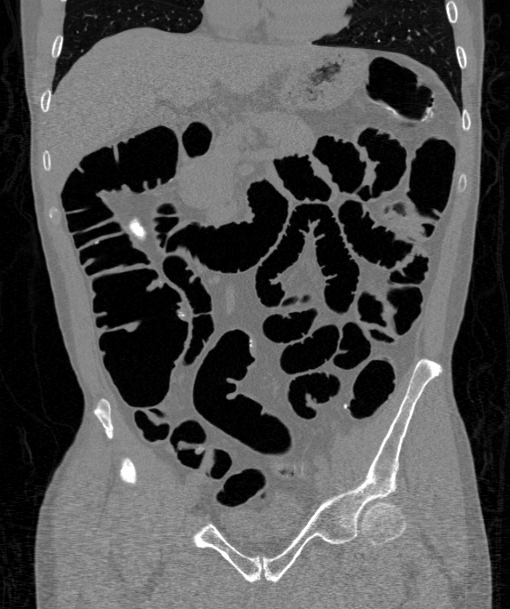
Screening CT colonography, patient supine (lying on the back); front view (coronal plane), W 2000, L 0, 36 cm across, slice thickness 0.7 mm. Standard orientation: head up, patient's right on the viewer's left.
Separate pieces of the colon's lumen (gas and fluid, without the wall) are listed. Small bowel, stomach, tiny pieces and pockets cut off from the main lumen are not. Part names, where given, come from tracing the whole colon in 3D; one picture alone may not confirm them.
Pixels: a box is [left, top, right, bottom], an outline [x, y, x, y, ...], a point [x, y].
The open lumen of the colon shows in 9 places.
Hepatic flexure running into the ascending colon, on the patient's right, at outline [159, 126, 169, 129, 177, 142, 173, 175, 164, 182, 158, 177, 154, 187, 149, 187, 144, 179, 143, 190, 138, 192, 126, 183, 118, 189, 96, 191, 94, 194, 111, 216, 70, 231, 67, 214, 88, 209, 66, 211, 61, 195, 71, 173, 75, 169, 84, 172, 80, 164, 83, 158, 101, 148, 112, 148, 117, 164, 119, 143, 126, 144]: 3.3 cm wide, no fluid. Ascending colon near the hepatic flexure, on the patient's right, at outline [112, 222, 118, 224, 120, 230, 98, 235, 89, 239, 78, 247, 76, 246, 74, 235, 85, 233, 94, 228, 99, 228]: 0.8 cm wide, gas-filled, no fluid. Ascending colon, on the patient's right, at outline [124, 234, 127, 235, 130, 246, 142, 252, 148, 263, 134, 262, 129, 265, 119, 263, 113, 267, 102, 268, 89, 275, 86, 272, 86, 268, 97, 259, 89, 257, 81, 263, 80, 251, 89, 246, 99, 244, 100, 241]: 2.0 cm wide, filled with gas. Cecum near the ascending colon, on the patient's right, at [93, 268, 187, 406]: 4.4 cm wide, gas only. Transverse colon, on the patient's right, at [128, 219, 145, 241]: 0.8 cm wide, filled with fluid, contrast-tagged, about 1040 HU. Sigmoid colon, near the midline, at outline [235, 330, 247, 335, 253, 361, 239, 380, 225, 378, 235, 386, 225, 398, 231, 400, 242, 395, 261, 406, 261, 416, 276, 418, 289, 437, 283, 451, 255, 449, 206, 419, 194, 404, 194, 386, 201, 365, 222, 336]: 2.8 cm wide, gas-filled, no fluid. Junction of the sigmoid and descending colon, on the patient's left, at [350, 360, 393, 417]: 2.5 cm wide, filled with gas. Left colic (splenic) flexure, on the patient's left, at outline [377, 58, 390, 60, 411, 71, 415, 75, 416, 90, 421, 86, 429, 89, 434, 102, 431, 104, 434, 107, 432, 115, 426, 112, 420, 117, 405, 115, 383, 99, 375, 99, 370, 95, 367, 89, 370, 81, 369, 68]: 2.7 cm wide, 5% of it is fluid, contrast-tagged, about 230 HU, fluid at [422, 104, 434, 115]. Descending colon, on the patient's left, at [408, 140, 454, 219]: 2.9 cm wide, no fluid.